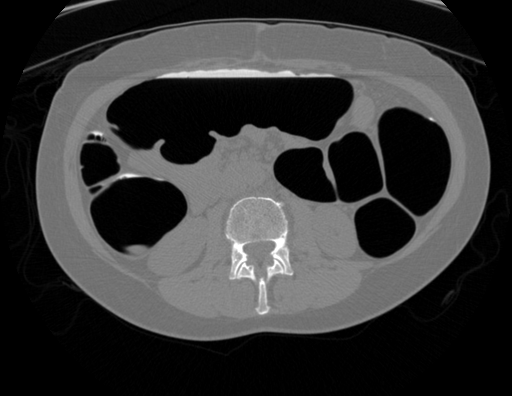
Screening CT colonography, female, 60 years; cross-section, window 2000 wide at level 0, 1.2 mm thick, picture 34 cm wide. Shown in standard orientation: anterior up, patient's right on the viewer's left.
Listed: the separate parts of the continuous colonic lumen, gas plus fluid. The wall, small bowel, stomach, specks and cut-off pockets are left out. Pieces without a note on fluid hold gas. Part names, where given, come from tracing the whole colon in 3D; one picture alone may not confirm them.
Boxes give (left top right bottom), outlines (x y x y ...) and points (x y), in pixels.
The fluid lies against the anterior wall of the bowel, so the patient is prone (face down).
Height: about 6 cm above the iliac crests. Colon lumen: 7 pieces.
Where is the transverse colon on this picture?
Across the midline, (107 69 352 163), 4.8 cm wide, fluid fills about 10%, contrast-tagged, about 650 HU, up to 7 mm deep, fluid at (156 69 322 79); on the patient's left, (379 108 449 214), 4.5 cm wide.
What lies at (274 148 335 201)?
Sigmoid colon, 2.9 cm wide.
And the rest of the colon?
Ascending colon, on the patient's right, (81 144 118 185), 2.2 cm wide.
Ascending colon, on the patient's right, (91 173 186 251), 4.5 cm wide, under 5% fluid, tagged bright, near 590 HU, up to 5 mm deep, fluid at (118 173 139 180).
Sigmoid colon, on the patient's left, (329 132 382 201), 3.1 cm wide.
Descending colon, on the patient's left, (355 198 414 256), 3.5 cm wide.
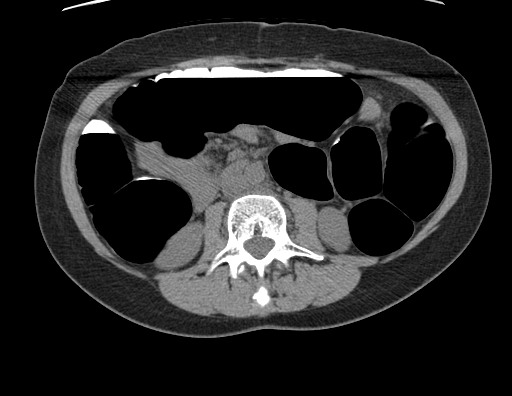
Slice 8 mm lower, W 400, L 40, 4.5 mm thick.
The open lumen of the colon shows in 8 places.
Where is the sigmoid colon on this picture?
On the patient's left, (270 145 331 198), 3.0 cm wide; on the patient's left, (332 128 380 198), 3.2 cm wide.
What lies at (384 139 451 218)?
Transverse colon, 4.0 cm wide.
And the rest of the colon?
Ascending colon, on the patient's right, (77 121 128 202), 3.2 cm wide, fluid fills about 10%, tagged (1010 HU), up to 10 mm deep, fluid at (83 121 112 135).
Ascending colon, on the patient's right, outline (142 177 156 178 179 188 189 201 190 212 150 257 136 261 121 255 111 244 113 223 100 230 94 218), 4.2 cm wide.
Transverse colon, across the midline, (116 68 360 154), 4.5 cm wide, fluid fills about 10%, tagged bright, near 620 HU, up to 10 mm deep, fluid at (154 68 341 82).
Descending colon, on the patient's left, (349 200 411 253), 3.4 cm wide.
Transverse colon, on the patient's left, (396 106 422 125), 1.2 cm wide.
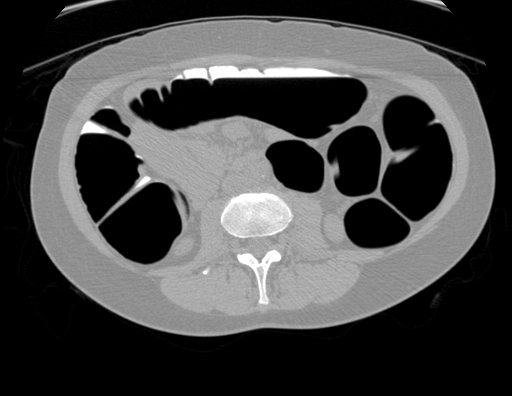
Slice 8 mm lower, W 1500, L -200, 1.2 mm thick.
The open lumen of the colon shows in 8 places.
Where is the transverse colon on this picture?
Across the midline, (131 66 366 137), 4.5 cm wide, 15% of it is fluid, tagged bright, near 640 HU, up to 11 mm deep, fluid at (174 66 341 82); on the patient's left, (381 96 451 220), 3.8 cm wide.
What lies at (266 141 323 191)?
Sigmoid colon, 3.0 cm wide.
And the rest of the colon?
Ascending colon, on the patient's right, outline (86 122 104 130 105 135 123 141 141 161 136 166 138 176 131 186 96 221 83 199 75 165 77 146), 4.0 cm wide, 5% of it is fluid, contrast-tagged, about 950 HU, up to 9 mm deep, fluid at (81 122 105 135).
Ascending colon, on the patient's right, outline (105 107 110 107 110 109 114 111 118 116 120 122 128 128 129 133 127 135 124 135 119 131 91 118 99 111 104 110), 1.1 cm wide.
Ascending colon, on the patient's right, outline (144 176 158 179 168 187 180 219 180 231 165 254 146 263 124 256 99 228 140 191 137 183), 4.2 cm wide, 5% of it is fluid, tagged (440 HU), fluid at (137 176 160 190).
Sigmoid colon, on the patient's left, (328 126 380 195), 3.0 cm wide.
Descending colon, on the patient's left, (344 199 409 247), 3.2 cm wide.